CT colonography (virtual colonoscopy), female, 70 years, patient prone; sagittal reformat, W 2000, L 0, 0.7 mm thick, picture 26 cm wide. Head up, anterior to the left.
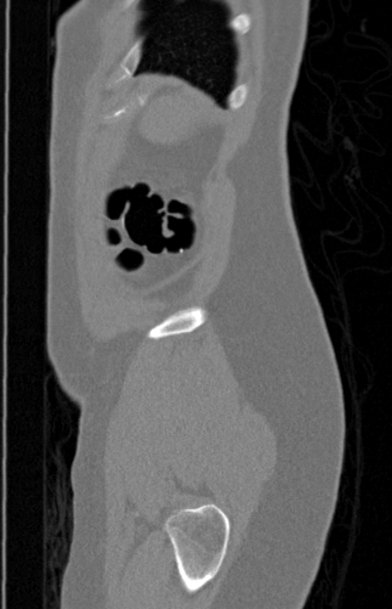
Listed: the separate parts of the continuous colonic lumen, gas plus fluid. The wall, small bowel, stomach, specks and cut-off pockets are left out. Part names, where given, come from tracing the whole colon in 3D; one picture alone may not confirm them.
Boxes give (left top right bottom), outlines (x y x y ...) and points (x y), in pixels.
The plane lies 12 cm left of the midline. Colon lumen: 3 pieces.
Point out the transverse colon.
Outline (140 184 147 186 145 195 148 198 156 194 161 199 162 207 156 212 164 213 160 218 160 232 165 238 175 234 168 228 168 216 176 219 185 217 180 212 168 211 169 203 176 201 186 205 193 226 188 247 169 251 164 246 160 252 151 252 144 243 140 245 132 240 125 223 131 206 128 200 117 218 109 217 107 208 111 194 123 188 131 190), 2.3 cm wide, gas-filled, no fluid; (109 230 119 243), 0.6 cm wide, filled with gas; (118 249 142 269), 1.2 cm wide, filled with gas.